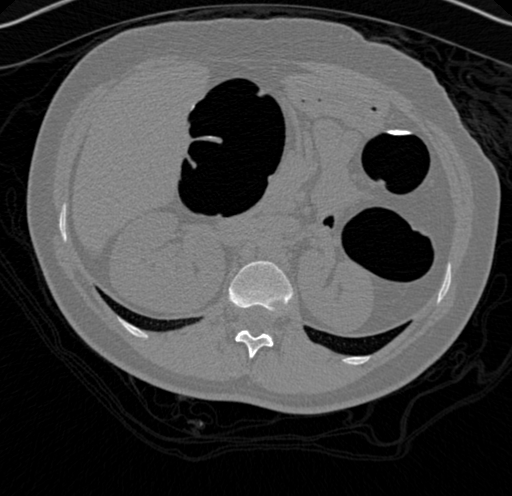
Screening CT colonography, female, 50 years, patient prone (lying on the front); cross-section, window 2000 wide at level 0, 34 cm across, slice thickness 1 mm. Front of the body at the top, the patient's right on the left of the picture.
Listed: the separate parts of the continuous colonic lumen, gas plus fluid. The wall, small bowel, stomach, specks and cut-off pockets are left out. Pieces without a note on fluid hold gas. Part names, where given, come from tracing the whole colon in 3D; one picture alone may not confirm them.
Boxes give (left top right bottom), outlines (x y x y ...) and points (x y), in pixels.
The slice lies about 11 cm above the iliac crests. The open lumen of the colon shows in 3 places.
Transverse colon running into the right colic (hepatic) flexure, near the midline, at (179 79 284 216): 4.7 cm wide. Descending colon, on the patient's left, at (342 208 433 281): 4.1 cm wide. Transverse colon, on the patient's left, at (362 130 429 193): 3.6 cm wide, fluid fills about 5%, contrast-tagged, about 1500 HU, up to 4 mm deep, fluid at (388 130 410 135).